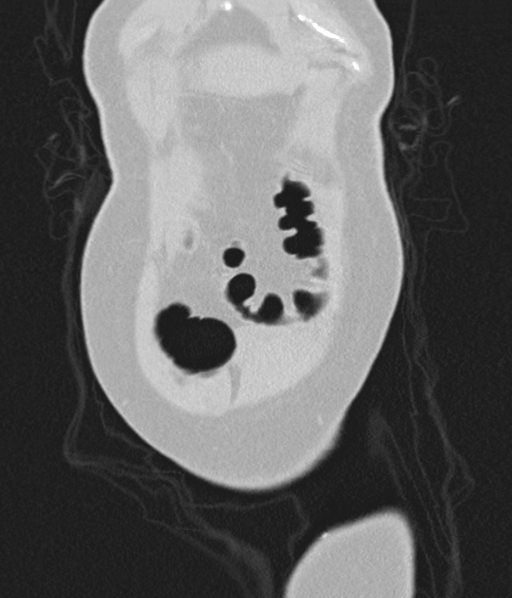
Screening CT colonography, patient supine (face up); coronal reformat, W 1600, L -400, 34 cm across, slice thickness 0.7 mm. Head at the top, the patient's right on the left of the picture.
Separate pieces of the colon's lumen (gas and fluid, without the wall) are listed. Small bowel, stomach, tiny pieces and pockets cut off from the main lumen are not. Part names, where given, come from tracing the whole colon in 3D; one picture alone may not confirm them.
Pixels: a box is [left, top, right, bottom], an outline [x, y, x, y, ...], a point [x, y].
6 separate pieces of colon lumen.
1. Cecum near the ascending colon, on the patient's right: [157, 305, 234, 371]; 3.3 cm wide; no fluid.
2. Transverse colon, near the midline: [224, 248, 243, 266]; 1.1 cm wide; gas only.
3. Transverse colon, near the midline: outline [241, 273, 245, 273, 246, 275, 251, 276, 254, 283, 252, 293, 241, 303, 241, 307, 247, 309, 248, 311, 247, 316, 243, 313, 241, 307, 239, 309, 238, 306, 232, 302, 228, 292, 229, 283, 232, 278, 237, 275, 240, 275]; 1.6 cm wide; gas-filled, no fluid.
4. Transverse colon, near the midline: outline [269, 295, 273, 295, 274, 297, 278, 298, 282, 305, 279, 316, 273, 321, 256, 320, 255, 317, 251, 316, 258, 314, 265, 299]; 1.3 cm wide; gas-filled, no fluid.
5. Transverse colon, on the patient's left: outline [285, 182, 291, 184, 294, 182, 307, 193, 301, 200, 310, 203, 311, 212, 304, 218, 314, 222, 314, 228, 318, 230, 319, 243, 315, 247, 316, 254, 299, 257, 297, 253, 288, 252, 285, 249, 285, 239, 298, 232, 294, 226, 288, 229, 280, 226, 280, 220, 287, 214, 287, 208, 277, 206, 275, 197, 284, 189]; 1.6 cm wide; no fluid.
6. Transverse colon, on the patient's left: [295, 292, 316, 314]; 1.1 cm wide; filled with gas.